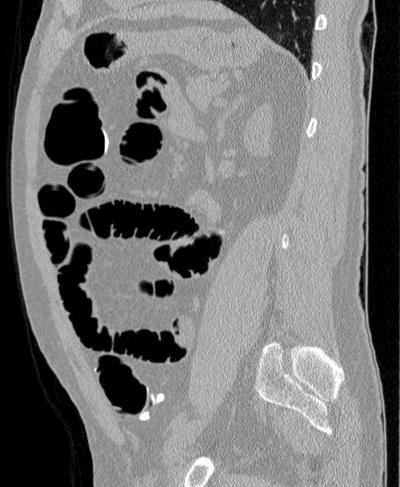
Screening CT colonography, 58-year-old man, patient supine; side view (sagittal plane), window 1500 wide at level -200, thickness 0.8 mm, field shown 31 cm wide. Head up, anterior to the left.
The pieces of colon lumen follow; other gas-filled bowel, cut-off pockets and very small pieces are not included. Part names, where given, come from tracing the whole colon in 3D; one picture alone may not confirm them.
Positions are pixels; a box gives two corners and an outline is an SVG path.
The plane lies 5 cm left of the midline. Colon lumen: 2 pieces.
1. Transverse colon: x1=45 y1=88 x2=103 y2=164; 4.2 cm wide; gas, with bright residue at its wall.
2. Sigmoid colon: outline M106 355L116 357L120 364L129 367L133 378L144 386L145 400L137 412L122 410L119 405L113 404L105 393L100 382L102 370H97L100 358Z; 2.5 cm wide; gas, with bright residue at its wall.